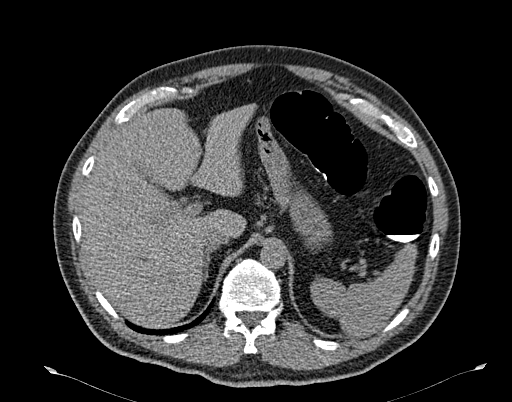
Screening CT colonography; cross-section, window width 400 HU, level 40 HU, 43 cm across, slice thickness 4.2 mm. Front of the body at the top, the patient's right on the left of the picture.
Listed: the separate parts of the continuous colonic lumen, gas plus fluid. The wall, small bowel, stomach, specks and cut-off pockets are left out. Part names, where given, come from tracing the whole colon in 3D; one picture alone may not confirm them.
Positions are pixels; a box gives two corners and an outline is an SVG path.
Position: supine, as the fluid layers on the posterior side.
The slice lies about 19 cm above the iliac crests. 2 separate pieces of colon lumen.
1. Transverse colon near the splenic flexure, on the patient's left: outline M303 92L321 96L331 108L323 119L328 120L333 113L339 115L352 137L349 143L357 142L361 147L364 175L356 190L344 192L334 186L328 174L313 163L310 153L297 147L274 124L271 111L277 99L292 93L302 96Z; 3.8 cm wide; filled with gas.
2. Descending colon near the splenic flexure, on the patient's left: x1=376 y1=177 x2=425 y2=241; 3.3 cm wide; about 10% fluid, contrast-tagged, about 900 HU, up to 7 mm deep, fluid at x1=388 y1=233 x2=417 y2=241.
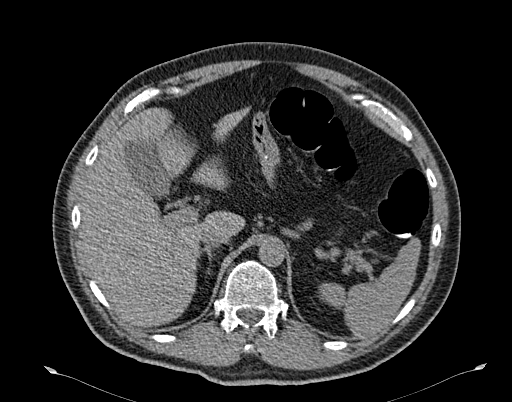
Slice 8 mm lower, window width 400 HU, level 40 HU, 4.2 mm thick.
The open lumen of the colon shows in 3 places.
1. Transverse colon near the splenic flexure, on the patient's left: outline M294 89L300 92L303 111L307 108V92L320 95L329 103L331 116L326 124L332 121L339 124L349 151L347 159L326 167L317 158L326 140L309 149L304 148L295 141L294 133L281 132L274 125L271 119L272 105Z; 2.8 cm wide; gas-filled, no fluid.
2. Transverse colon near the splenic flexure, on the patient's left: x1=339 y1=163 x2=352 y2=175; 0.7 cm wide; gas-filled, no fluid.
3. Descending colon near the splenic flexure, on the patient's left: x1=379 y1=171 x2=427 y2=237; 3.3 cm wide; under 5% fluid, contrast-tagged, about 440 HU, up to 7 mm deep, fluid at x1=397 y1=230 x2=410 y2=237.
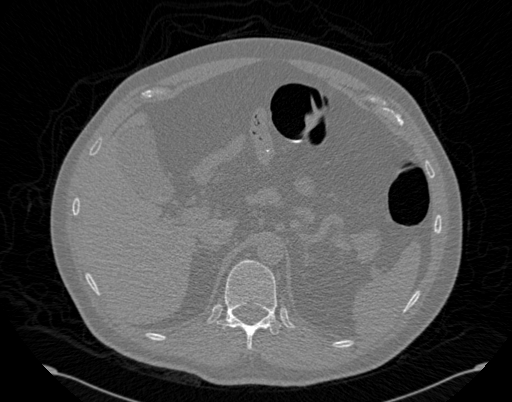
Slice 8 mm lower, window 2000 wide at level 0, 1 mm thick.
3 separate pieces of colon lumen.
1. Transverse colon, on the patient's left: x1=271 y1=84 x2=321 y2=138; 3.0 cm wide; filled with gas.
2. Transverse colon, on the patient's left: x1=310 y1=120 x2=324 y2=143; 1.1 cm wide; no fluid.
3. Descending colon near the splenic flexure, on the patient's left: x1=389 y1=168 x2=428 y2=225; 3.3 cm wide; no fluid.